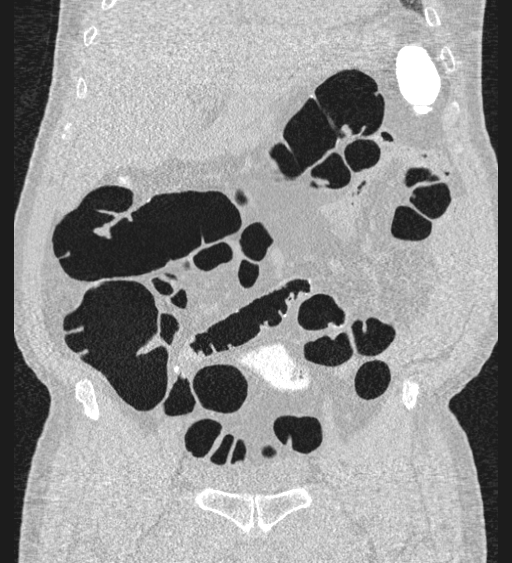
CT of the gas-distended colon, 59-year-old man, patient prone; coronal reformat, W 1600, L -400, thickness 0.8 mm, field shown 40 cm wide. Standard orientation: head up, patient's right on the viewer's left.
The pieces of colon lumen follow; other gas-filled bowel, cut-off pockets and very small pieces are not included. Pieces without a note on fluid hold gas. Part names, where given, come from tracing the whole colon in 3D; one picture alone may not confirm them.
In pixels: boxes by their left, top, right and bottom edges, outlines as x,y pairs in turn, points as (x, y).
Colon lumen: 10 pieces.
| Part | Side | Place | Width | Content |
| --- | --- | --- | --- | --- |
| transverse colon near the right colic (hepatic) flexure | on the patient's right | outline (106,186,122,187,132,193,131,204,125,210,95,209,113,217,91,230,107,240,112,238,111,227,124,218,132,222,133,212,161,194,220,192,237,210,240,224,235,231,214,241,205,242,201,234,200,244,187,254,169,258,162,266,146,272,93,280,71,276,60,262,71,255,70,251,59,256,54,251,56,226,90,192) | 5.0 cm | gas |
| ascending colon running into the cecum | on the patient's right | outline (118,280,143,286,157,310,155,333,134,355,138,358,160,347,167,354,164,394,148,409,127,402,107,374,83,359,89,349,75,351,65,339,84,331,81,323,64,329,64,319,81,305,85,294) | 5.6 cm | gas |
| sigmoid colon | on the patient's right | (l=185, t=420, r=220, b=457) | 2.1 cm | gas |
| sigmoid colon | on the patient's right | (l=193, t=365, r=246, b=412) | 3.6 cm | gas |
| sigmoid colon | on the patient's right | outline (226,435,232,436,232,441,227,451,224,463,218,464,213,462,211,458,221,445) | 1.1 cm | gas |
| sigmoid colon | near the midline | (l=232, t=440, r=245, b=463) | 0.9 cm | gas |
| transverse colon | on the patient's left | outline (352,70,372,79,376,85,372,93,382,97,378,127,363,134,365,124,356,133,348,123,342,124,337,132,341,136,336,136,333,146,320,158,297,175,286,175,271,153,278,144,293,153,284,137,287,124,309,99,320,109,316,89,330,77) | 4.0 cm | gas |
| sigmoid colon | on the patient's left | (l=274, t=417, r=321, b=452) | 2.3 cm | gas |
| sigmoid colon near the descending colon | on the patient's left | (l=355, t=360, r=389, b=398) | 2.5 cm | gas |
| splenic flexure running into the transverse colon | on the patient's left | (l=396, t=45, r=439, b=113) | 3.1 cm | filled with fluid, tagged (1350 HU) |